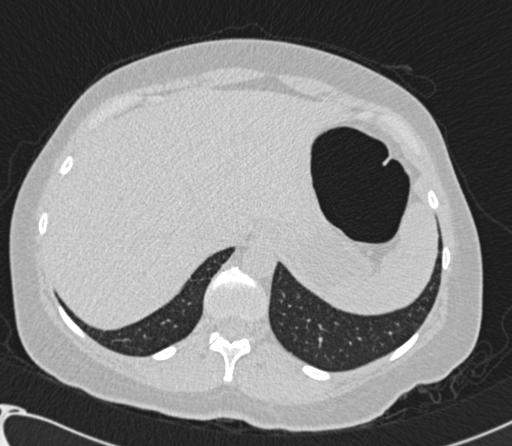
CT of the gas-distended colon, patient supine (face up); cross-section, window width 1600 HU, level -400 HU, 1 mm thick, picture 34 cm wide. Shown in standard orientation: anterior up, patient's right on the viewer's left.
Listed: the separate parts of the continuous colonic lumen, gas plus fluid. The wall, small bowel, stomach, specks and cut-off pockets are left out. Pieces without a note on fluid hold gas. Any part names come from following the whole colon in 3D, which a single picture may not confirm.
Pixels: a box is [left, top, right, bottom], an outline [x, y, x, y, ...], a point [x, y].
Level: about 16 cm above the top of the iliac crests. One piece of colon lumen.
| Part | Side | Place | Width |
| --- | --- | --- | --- |
| loop of colon | on the patient's left | [311, 127, 408, 242] | 5.1 cm |
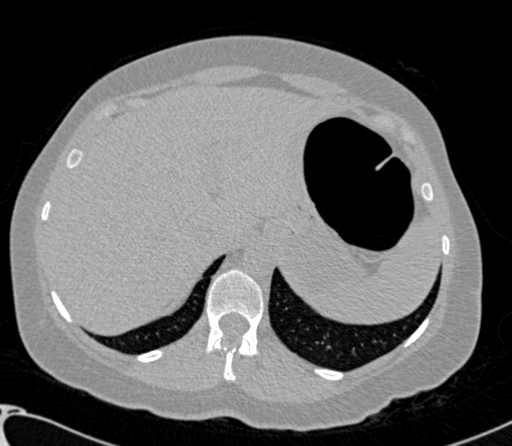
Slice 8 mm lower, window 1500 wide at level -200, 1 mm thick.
One piece of colon lumen.
| Part | Side | Place | Width |
| --- | --- | --- | --- |
| loop of colon | on the patient's left | [304, 118, 413, 250] | 5.2 cm |
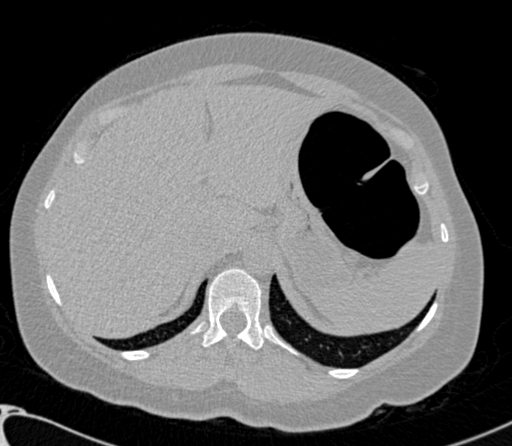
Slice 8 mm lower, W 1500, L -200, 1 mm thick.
The open lumen of the colon shows in one place.
| Part | Side | Place | Width |
| --- | --- | --- | --- |
| loop of colon | on the patient's left | [299, 112, 418, 258] | 5.0 cm |